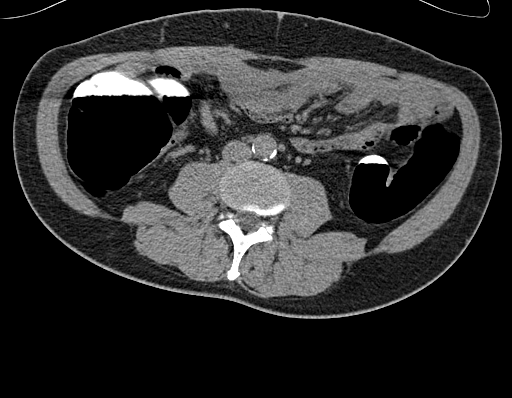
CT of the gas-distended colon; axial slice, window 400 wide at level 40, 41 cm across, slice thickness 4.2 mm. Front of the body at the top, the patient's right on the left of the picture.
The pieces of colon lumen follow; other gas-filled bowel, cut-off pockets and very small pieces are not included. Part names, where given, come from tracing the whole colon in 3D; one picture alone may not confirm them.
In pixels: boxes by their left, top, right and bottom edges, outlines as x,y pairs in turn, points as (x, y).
Patient prone (face down): fluid settles along the front wall.
The slice lies about 2 cm above the top of the iliac crests. 2 separate pieces of colon lumen.
Stretch from the ascending colon to the cecum, on the patient's right, at (l=69, t=72, r=189, b=187): 6.6 cm wide, about 25% fluid, tagged (570 HU), up to 25 mm deep, fluid at (l=75, t=72, r=187, b=102). Descending colon, on the patient's left, at outline (430,128,452,136,457,145,456,154,441,178,404,212,379,221,359,216,350,196,356,169,365,164,362,161,369,156,381,158,387,167,384,186,389,188,399,171,414,157,418,143): 3.1 cm wide, a little fluid, tagged (1050 HU), up to 7 mm deep, fluid at (l=362, t=156, r=384, b=164).